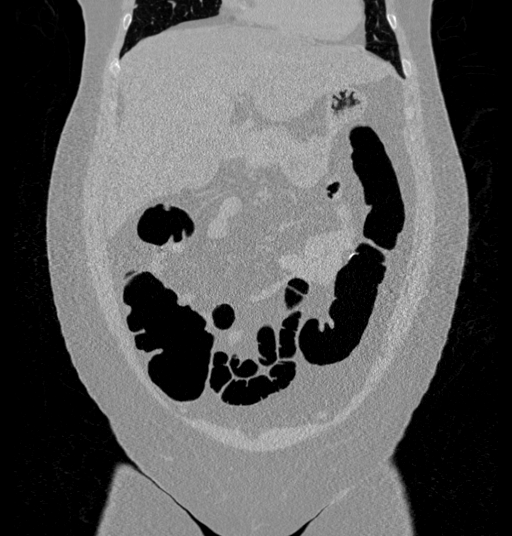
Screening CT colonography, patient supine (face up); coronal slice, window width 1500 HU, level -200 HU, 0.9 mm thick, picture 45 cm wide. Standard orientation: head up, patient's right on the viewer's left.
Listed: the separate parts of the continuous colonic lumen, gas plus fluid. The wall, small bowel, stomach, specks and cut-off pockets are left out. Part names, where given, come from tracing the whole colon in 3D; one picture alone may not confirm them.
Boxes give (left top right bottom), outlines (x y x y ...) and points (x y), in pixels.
Colon lumen: 4 pieces.
Cecum near the ascending colon, on the patient's right, at outline (143 272 174 292 179 306 187 305 196 312 205 322 203 330 212 336 206 377 196 398 180 400 169 396 148 372 153 356 164 350 156 347 146 351 136 345 135 336 145 334 146 330 129 328 127 317 132 307 124 301 124 290): 4.5 cm wide, gas only. Right colic (hepatic) flexure, on the patient's right, at (138 204 192 245): 2.9 cm wide, filled with gas. Transverse colon, on the patient's left, at outline (362 244 382 255 379 263 385 269 375 287 375 298 359 341 340 360 321 365 310 362 299 345 301 330 311 319 317 321 317 330 321 333 325 323 330 329 335 327 329 312 332 302 338 298 335 295 337 275 360 253 356 250): 3.5 cm wide, gas only. Left colic (splenic) flexure running into the transverse colon, on the patient's left, at outline (361 126 369 127 382 144 403 205 403 223 391 248 378 245 364 234 366 218 373 205 366 202 364 186 354 169 351 157 354 148 350 139 351 131): 3.0 cm wide, gas-filled, no fluid.